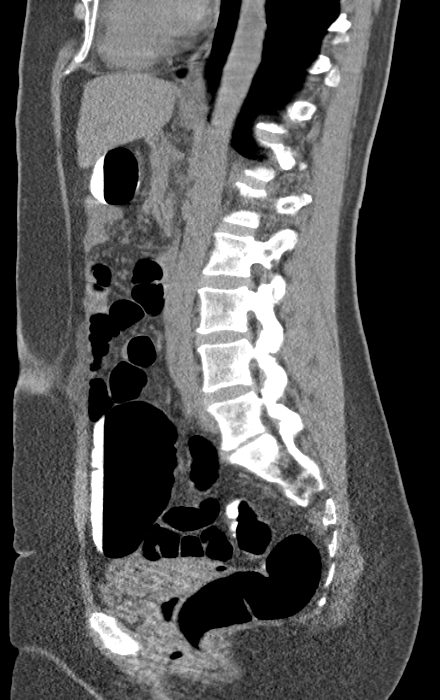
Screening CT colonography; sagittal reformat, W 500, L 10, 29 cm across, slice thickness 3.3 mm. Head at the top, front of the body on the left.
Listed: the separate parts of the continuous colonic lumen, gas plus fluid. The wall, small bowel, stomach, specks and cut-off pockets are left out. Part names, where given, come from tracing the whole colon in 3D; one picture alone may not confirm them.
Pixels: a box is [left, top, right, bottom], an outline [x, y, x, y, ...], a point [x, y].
Position: prone (lying on the front), as the fluid layers on the anterior side.
The plane lies 1 cm left of the midline. 4 separate pieces of colon lumen.
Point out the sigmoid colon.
Outline [236, 501, 238, 502, 239, 508, 242, 507, 243, 502, 253, 514, 254, 521, 263, 524, 269, 531, 268, 539, 264, 547, 257, 553, 242, 547, 238, 534, 234, 533, 231, 529, 233, 520, 236, 520, 238, 523, 241, 522, 240, 513, 237, 515, 229, 515, 228, 513, 228, 507], 1.9 cm wide, fluid fills about 20%, contrast-tagged, about 1340 HU, up to 9 mm deep, fluid at [228, 501, 240, 515] and [231, 520, 239, 533].
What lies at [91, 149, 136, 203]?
Transverse colon, 2.8 cm wide, 25% of it is fluid, tagged (800 HU), up to 11 mm deep, fluid at [91, 157, 107, 201].
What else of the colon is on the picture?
Cecum, [91, 402, 174, 556], 5.2 cm wide, about 15% fluid, contrast-tagged, about 540 HU, up to 10 mm deep, fluid at [91, 419, 105, 553].
Rectum near the sigmoid colon, outline [296, 535, 310, 543, 319, 561, 316, 585, 299, 609, 286, 616, 257, 616, 239, 589, 248, 619, 211, 626, 196, 634, 193, 641, 189, 638, 182, 612, 194, 596, 214, 582, 230, 580, 241, 573, 270, 578, 270, 555, 281, 542], 3.2 cm wide, gas-filled, no fluid.